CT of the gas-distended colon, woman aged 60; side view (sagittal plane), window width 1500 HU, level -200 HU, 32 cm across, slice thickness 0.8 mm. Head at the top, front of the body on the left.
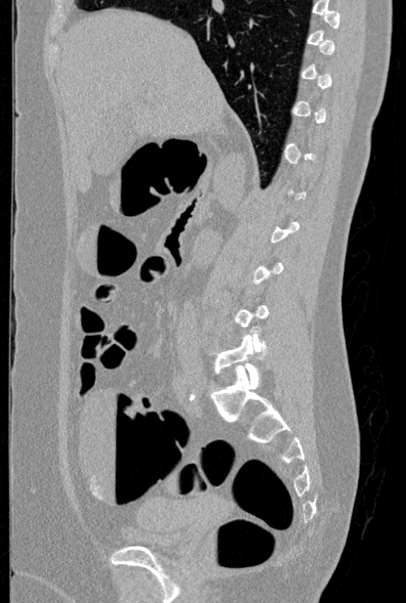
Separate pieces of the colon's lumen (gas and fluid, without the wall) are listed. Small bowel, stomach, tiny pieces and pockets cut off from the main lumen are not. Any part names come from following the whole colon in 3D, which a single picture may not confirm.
Boxes give (left top right bottom), outlines (x y x y ...) and points (x y), in pixels.
Patient prone: fluid settles along the anterior wall.
The plane lies 3 cm right of the midline. 7 separate pieces of colon lumen.
| Part | Place | Width | Content |
| --- | --- | --- | --- |
| transverse colon | (73 225 135 274) | 3.6 cm | fluid fills about 40%, untagged (30 HU), up to 21 mm deep, fluid at (73 227 99 272) |
| cecum near the ascending colon | (87 394 188 504) | 5.8 cm | 35% of it is fluid, not tagged, about 40 HU, up to 24 mm deep, fluid at (87 397 117 504) |
| transverse colon near the right colic (hepatic) flexure | outline (170 139 193 142 197 155 205 157 205 166 192 188 188 185 176 191 165 176 163 181 169 190 166 194 153 185 148 187 150 194 159 199 157 203 134 215 115 210 109 204 110 191 118 180 121 182 126 163 146 144 155 143 162 148) | 3.1 cm | 5% of it is fluid, untagged (40 HU), up to 10 mm deep, fluid at (109 180 121 210) |
| sigmoid colon | outline (190 464 193 464 196 468 195 471 193 468 192 469 193 476 191 488 184 493 180 491 167 491 165 486 167 482 167 477 174 472 181 473 182 470 187 465) | 1.7 cm | about 45% fluid, untagged (60 HU), up to 12 mm deep, fluid at (165 472 180 492) |
| sigmoid colon | (202 440 234 485) | 2.3 cm | no fluid |
| rectum | (218 520 273 567) | 3.5 cm | gas-filled, no fluid |
| rectum near the sigmoid colon | (233 460 292 529) | 3.6 cm | filled with gas |